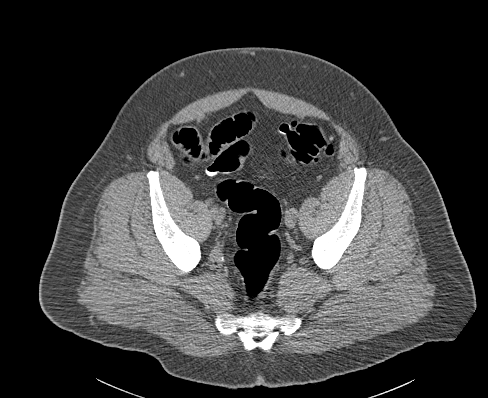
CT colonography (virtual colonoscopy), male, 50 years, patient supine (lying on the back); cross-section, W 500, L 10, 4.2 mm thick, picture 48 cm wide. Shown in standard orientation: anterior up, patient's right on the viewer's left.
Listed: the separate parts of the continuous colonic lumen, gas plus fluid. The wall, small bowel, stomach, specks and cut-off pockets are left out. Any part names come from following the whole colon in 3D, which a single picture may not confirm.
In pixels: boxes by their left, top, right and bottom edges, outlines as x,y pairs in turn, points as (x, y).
Level: about 10 cm below the iliac crests. Colon lumen: 3 pieces.
1. Sigmoid colon, near the midline: outline (238,142,244,142,247,148,246,152,244,153,240,151,236,152,235,156,238,165,234,169,224,171,219,169,208,169,215,163,217,158); 1.8 cm wide; gas, with bright residue at its wall.
2. Stretch from the rectum to the sigmoid colon, near the midline: outline (225,181,252,185,253,191,265,191,278,203,278,225,266,233,268,237,276,237,278,255,261,287,254,293,249,291,246,277,236,264,235,257,240,251,249,251,237,241,240,220,246,215,256,215,258,210,254,207,247,211,232,209,229,199,223,199,218,194,219,185); 2.9 cm wide; gas-filled, no fluid.
3. Sigmoid colon, on the patient's left: outline (300,125,312,127,319,133,323,141,322,145,318,144,315,141,311,143,311,145,316,149,316,152,315,154,313,154,309,151,306,151,305,154,310,158,306,161,294,155,293,153,298,154,299,152,295,147,292,146,288,137,288,134,292,132,300,137,301,132,298,130,298,127); 1.6 cm wide; no fluid.